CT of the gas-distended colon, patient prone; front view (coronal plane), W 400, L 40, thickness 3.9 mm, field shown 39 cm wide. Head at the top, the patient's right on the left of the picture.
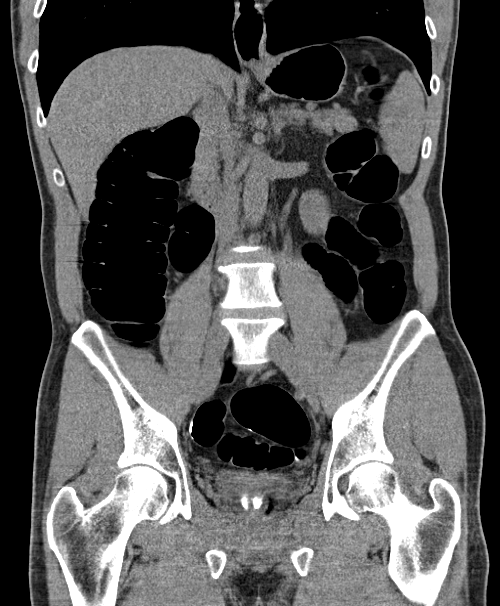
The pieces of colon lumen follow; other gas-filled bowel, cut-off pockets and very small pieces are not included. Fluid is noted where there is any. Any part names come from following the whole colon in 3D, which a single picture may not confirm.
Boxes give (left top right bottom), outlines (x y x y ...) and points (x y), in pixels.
Colon lumen: 10 pieces.
1. Right colic (hepatic) flexure running into the ascending colon, on the patient's right: outline (180 118 191 120 198 131 193 148 180 159 182 175 142 171 151 180 176 185 174 197 150 198 175 203 170 224 149 221 167 228 166 239 142 241 163 247 153 251 166 260 163 271 154 271 165 279 158 297 163 312 154 321 109 318 90 293 104 289 88 287 84 276 85 264 107 264 84 257 86 241 104 243 88 238 89 225 109 226 91 220 93 204 114 204 98 196 99 183 117 186 100 179 100 171 107 161 116 162 110 156 118 145 135 158 123 143 130 135 154 133); 4.4 cm wide.
2. Cecum-ascending junction, on the patient's right: (114 326 156 340); 1.1 cm wide.
3. Sigmoid colon, on the patient's right: (192 403 223 444); 2.1 cm wide; gas-filled; some tagged residue lies along the wall.
4. Sigmoid colon, near the midline: outline (228 437 237 438 239 441 250 439 254 445 261 446 266 444 265 451 268 456 271 455 272 448 290 450 292 461 271 467 266 465 259 468 256 468 255 464 250 466 237 464 234 462 235 449 227 459 221 456 220 444); 1.8 cm wide.
5. Sigmoid colon, near the midline: (232 386 308 443); 3.7 cm wide.
6. Descending colon, on the patient's left: (327 132 374 171); 2.4 cm wide.
7. Descending colon, on the patient's left: (335 174 348 187); 0.7 cm wide.
8. Descending colon, on the patient's left: (347 157 396 201); 2.8 cm wide.
9. Descending colon, on the patient's left: outline (374 205 381 206 377 209 383 214 393 218 394 213 398 218 400 234 398 230 392 234 393 242 391 245 381 243 378 237 360 219 364 209 368 206); 1.8 cm wide.
10. Descending colon near the sigmoid colon, on the patient's left: (360 261 403 321); 2.5 cm wide.